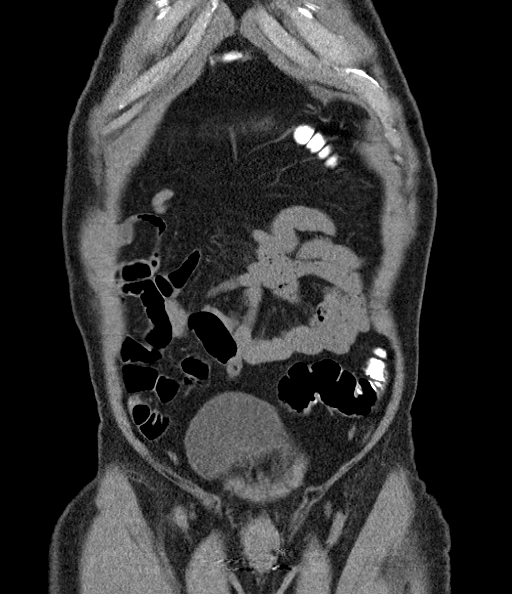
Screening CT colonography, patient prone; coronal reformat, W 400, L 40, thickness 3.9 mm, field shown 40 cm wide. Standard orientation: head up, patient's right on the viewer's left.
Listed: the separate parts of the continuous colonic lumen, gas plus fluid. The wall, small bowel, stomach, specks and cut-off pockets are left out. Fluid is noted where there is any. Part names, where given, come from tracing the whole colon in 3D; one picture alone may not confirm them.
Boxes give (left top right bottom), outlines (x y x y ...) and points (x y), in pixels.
The open lumen of the colon shows in 3 places.
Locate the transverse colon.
On the patient's left, outline (300 128 306 128 310 130 314 136 317 135 319 137 321 141 319 149 314 150 308 142 302 142 297 138 296 133), 1.1 cm wide, filled with fluid, contrast-tagged, about 850 HU.
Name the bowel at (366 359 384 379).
Sigmoid colon, 1.3 cm wide, filled with fluid, contrast-tagged, about 1170 HU.
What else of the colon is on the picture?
Sigmoid colon, on the patient's left, outline (324 360 330 360 339 368 335 383 341 380 344 373 353 378 351 394 355 399 359 396 358 391 364 393 362 381 370 385 372 395 365 412 346 413 327 403 317 390 312 393 313 398 309 398 302 407 298 404 296 407 283 396 280 384 285 378 291 380 289 371 295 365 304 365 311 375 314 372 313 366), 2.1 cm wide, gas, with bright residue at its wall.